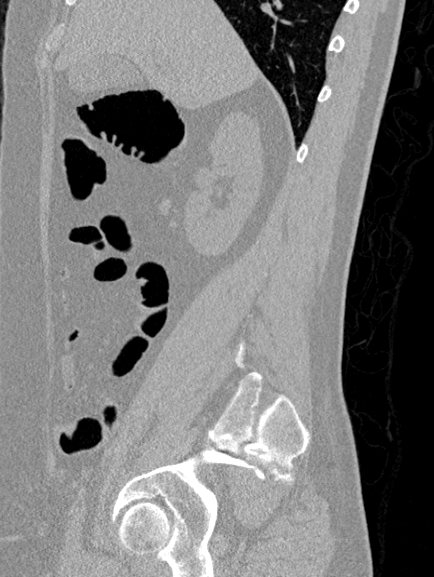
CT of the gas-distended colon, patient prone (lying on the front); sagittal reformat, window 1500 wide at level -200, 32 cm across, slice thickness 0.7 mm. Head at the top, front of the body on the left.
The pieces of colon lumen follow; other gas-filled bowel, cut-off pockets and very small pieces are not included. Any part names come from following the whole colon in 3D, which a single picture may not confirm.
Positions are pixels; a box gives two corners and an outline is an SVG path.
The plane lies 6 cm right of the midline. 2 separate pieces of colon lumen.
1. Transverse colon: outline M66 139L80 140L104 163L105 175L103 181L101 183L94 182L88 195L81 199L73 195L69 183L65 164L66 151L62 146Z; 2.5 cm wide; filled with gas.
2. Transverse colon running into the hepatic flexure: outline M148 90L158 92L164 103L168 100L183 124L178 144L158 160L143 161L145 151L139 150L136 156L135 145L126 154L122 142L115 145V133L111 135V142L104 130L99 136L95 135L78 114V107L86 105L91 111L93 103L105 96Z; 4.1 cm wide; filled with gas.